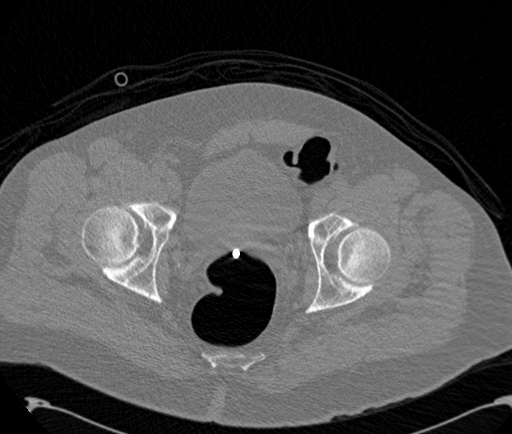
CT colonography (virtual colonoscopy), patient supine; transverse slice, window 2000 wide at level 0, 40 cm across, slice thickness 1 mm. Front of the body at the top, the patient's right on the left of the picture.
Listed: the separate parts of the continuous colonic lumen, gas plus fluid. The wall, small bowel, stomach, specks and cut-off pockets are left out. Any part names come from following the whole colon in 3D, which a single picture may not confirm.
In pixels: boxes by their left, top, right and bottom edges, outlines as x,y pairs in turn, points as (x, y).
The slice lies about 15 cm below the iliac crests. The open lumen of the colon shows in 2 places.
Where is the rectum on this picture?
Near the midline, (l=192, t=252, r=275, b=345), 4.3 cm wide, gas-filled; some tagged residue lies along the wall.
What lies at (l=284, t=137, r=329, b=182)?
Sigmoid colon, 2.1 cm wide, gas-filled, no fluid.
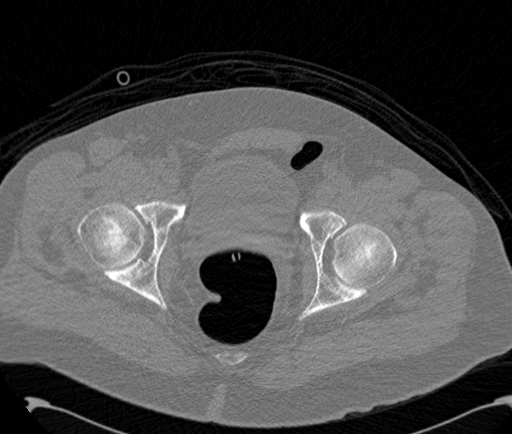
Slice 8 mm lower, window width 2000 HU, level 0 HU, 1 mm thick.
Colon lumen: 2 pieces.
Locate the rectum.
Near the midline, (l=199, t=252, r=275, b=343), 4.4 cm wide, gas-filled, no fluid.
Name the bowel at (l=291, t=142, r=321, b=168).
Sigmoid colon, 1.4 cm wide, gas only.
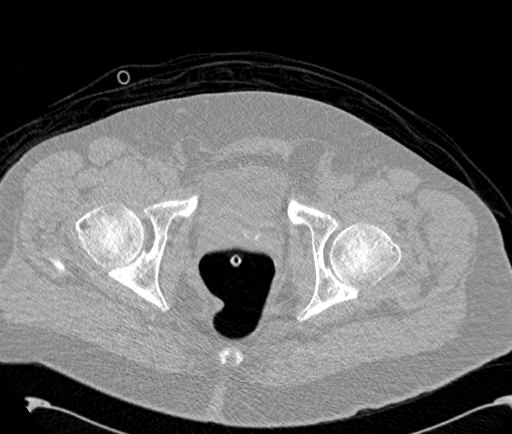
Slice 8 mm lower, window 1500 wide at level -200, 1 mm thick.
One piece of colon lumen.
1. Rectum, near the midline: (l=199, t=252, r=274, b=337); 3.6 cm wide; filled with gas.